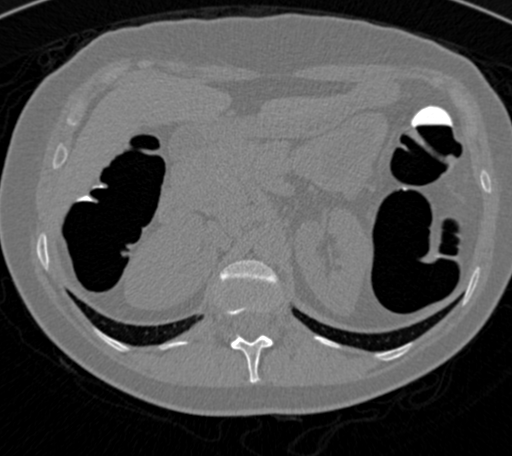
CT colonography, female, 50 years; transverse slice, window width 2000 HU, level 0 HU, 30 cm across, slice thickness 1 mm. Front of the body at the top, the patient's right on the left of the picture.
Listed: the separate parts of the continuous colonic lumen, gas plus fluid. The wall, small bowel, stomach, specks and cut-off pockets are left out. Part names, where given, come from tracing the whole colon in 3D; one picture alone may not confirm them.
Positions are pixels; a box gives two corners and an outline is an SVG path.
Patient prone (face down): fluid settles along the front wall.
Level: about 12 cm above the top of the iliac crests. 5 separate pieces of colon lumen.
1. Transverse colon running into the right colic (hepatic) flexure, on the patient's right: outline M142 135L154 137L158 146L137 150L160 157L164 164L156 207L150 220L140 227L138 238L125 243L126 249L119 251L127 261L116 282L104 290L88 289L74 268L63 234L65 219L78 197L85 195L91 203L99 202L90 193L109 186L101 180L103 170L118 156L131 151V140Z; 3.5 cm wide; under 5% fluid, tagged bright, near 840 HU, up to 5 mm deep, fluid at x1=75 y1=195 x2=92 y2=202.
2. Descending colon running into the splenic flexure, on the patient's left: x1=372 y1=190 x2=458 y2=312; 3.3 cm wide; no fluid.
3. Splenic flexure, on the patient's left: outline M403 135L445 165V169L435 179L423 184H412L401 181L393 174L391 162L396 149L399 148L405 152L410 151L407 145L401 141Z; 2.1 cm wide; gas-filled, no fluid.
4. Splenic flexure, on the patient's left: outline M428 106H436L447 113L451 122L449 127L452 138L460 145L459 155L456 156L451 152L446 154L439 153L413 124L416 114Z; 2.0 cm wide; about 45% fluid, contrast-tagged, about 1080 HU, up to 12 mm deep, fluid at x1=413 y1=106 x2=451 y2=126.
5. Descending colon, on the patient's left: x1=440 y1=220 x2=457 y2=254; 0.8 cm wide; gas-filled, no fluid.